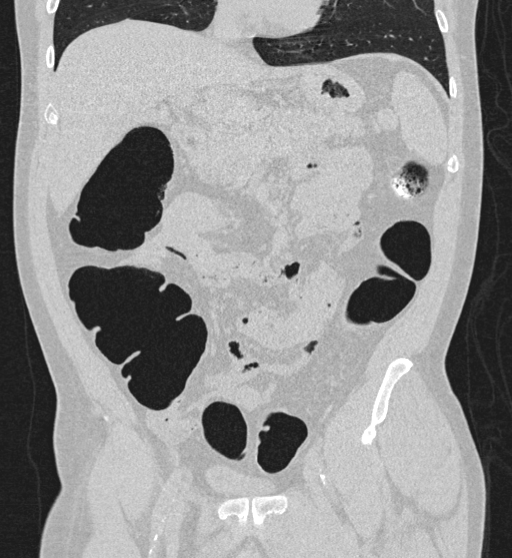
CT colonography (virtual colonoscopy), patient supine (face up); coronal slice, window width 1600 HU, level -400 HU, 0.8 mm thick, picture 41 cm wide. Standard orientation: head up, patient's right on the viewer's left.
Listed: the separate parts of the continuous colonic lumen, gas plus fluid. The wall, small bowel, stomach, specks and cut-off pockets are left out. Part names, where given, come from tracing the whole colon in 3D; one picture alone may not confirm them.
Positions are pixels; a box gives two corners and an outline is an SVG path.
7 separate pieces of colon lumen.
Colonic loop, on the patient's right, at outline M84 267L144 269L163 277L157 288L160 292L172 283L189 296L190 308L174 319L178 321L190 314L200 317L206 330L204 348L183 388L167 406L155 409L141 403L129 388L132 376L122 374L124 365L141 350L133 351L120 363L112 361L96 344L101 326L88 328L78 315L69 282Z: 5.6 cm wide, filled with gas. Colonic loop, on the patient's right, at x1=70 y1=127 x2=172 y2=250: 6.1 cm wide, no fluid. Colonic loop, near the midline, at x1=202 y1=402 x2=246 y2=458: 3.3 cm wide, no fluid. Colonic loop, on the patient's left, at x1=258 y1=413 x2=306 y2=472: 2.9 cm wide, filled with gas. Colonic loop, on the patient's left, at outline M382 267L413 282L415 286L413 294L399 311L386 320L370 319L358 322L351 319L348 316V303L353 292L363 281L373 278L383 280L397 278L380 273L379 268Z: 3.4 cm wide, no fluid. Colonic loop, on the patient's left, at x1=381 y1=222 x2=430 y2=279: 3.6 cm wide, gas-filled, no fluid. Colonic loop, on the patient's left, at x1=393 y1=164 x2=426 y2=196: 1.7 cm wide, part gas, part fluid.